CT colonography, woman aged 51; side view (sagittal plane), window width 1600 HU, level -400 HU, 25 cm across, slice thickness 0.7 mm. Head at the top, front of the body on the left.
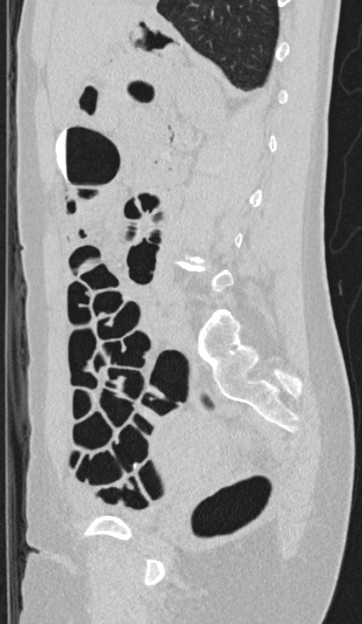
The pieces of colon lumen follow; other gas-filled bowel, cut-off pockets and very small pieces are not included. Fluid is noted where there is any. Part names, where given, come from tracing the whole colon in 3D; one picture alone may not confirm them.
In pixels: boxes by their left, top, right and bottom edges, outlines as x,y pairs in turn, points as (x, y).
Patient prone (face down): fluid settles along the anterior wall.
The plane lies 3 cm left of the midline. 6 separate pieces of colon lumen.
Transverse colon at (l=56, t=128, r=119, b=183): 3.7 cm wide, fluid fills about 15%, tagged bright, near 630 HU, up to 8 mm deep, fluid at (l=56, t=130, r=67, b=176). Sigmoid colon at outline (128,425,137,430,146,441,146,456,141,461,133,461,130,471,119,463,120,475,109,483,91,484,86,477,80,480,77,472,85,455,88,455,87,458,90,461,94,455,107,451,115,460,117,459,113,443,117,445,120,442,120,433): 2.0 cm wide. Descending colon near the splenic flexure at (l=128, t=82, r=153, b=101): 1.2 cm wide. Sigmoid colon at (l=134, t=414, r=152, b=433): 0.7 cm wide. Sigmoid colon at outline (166,350,177,351,185,358,187,362,187,389,183,402,179,399,175,401,176,405,173,408,160,415,153,408,144,404,142,399,146,393,152,396,147,397,150,402,155,399,167,402,169,399,163,391,150,382,157,359): 2.3 cm wide. Rectum at outline (254,476,266,479,270,486,266,502,254,518,228,533,199,535,194,532,192,516,202,501,223,488): 2.8 cm wide.